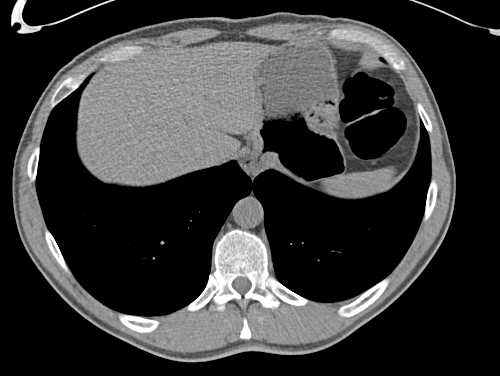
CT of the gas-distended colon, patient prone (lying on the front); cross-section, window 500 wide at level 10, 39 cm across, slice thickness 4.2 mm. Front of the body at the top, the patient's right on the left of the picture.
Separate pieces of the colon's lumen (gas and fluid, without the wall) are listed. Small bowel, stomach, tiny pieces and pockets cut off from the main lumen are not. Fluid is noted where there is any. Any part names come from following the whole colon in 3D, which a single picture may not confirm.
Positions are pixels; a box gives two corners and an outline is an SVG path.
The slice lies about 18 cm above the top of the iliac crests. 2 separate pieces of colon lumen.
1. Left colic (splenic) flexure, on the patient's left: outline M367 79L376 80L390 87V95L387 92L384 95L379 93L376 98L379 102L391 100V104L374 107L352 119L344 121L341 117L340 104L348 97L345 90L346 87L351 88Z; 2.3 cm wide.
2. Left colic (splenic) flexure, on the patient's left: outline M391 108L401 112L404 117V127L400 129L398 137L386 149L369 157L359 156L351 146L353 134L347 136L346 129Z; 2.8 cm wide.